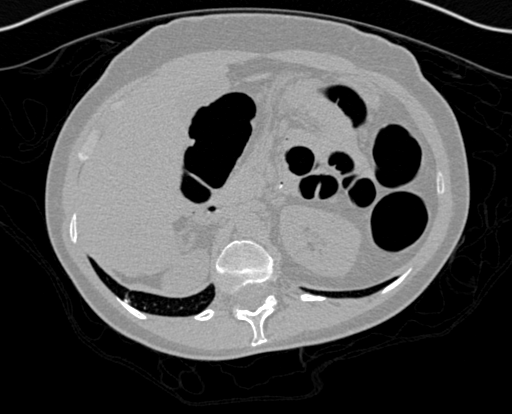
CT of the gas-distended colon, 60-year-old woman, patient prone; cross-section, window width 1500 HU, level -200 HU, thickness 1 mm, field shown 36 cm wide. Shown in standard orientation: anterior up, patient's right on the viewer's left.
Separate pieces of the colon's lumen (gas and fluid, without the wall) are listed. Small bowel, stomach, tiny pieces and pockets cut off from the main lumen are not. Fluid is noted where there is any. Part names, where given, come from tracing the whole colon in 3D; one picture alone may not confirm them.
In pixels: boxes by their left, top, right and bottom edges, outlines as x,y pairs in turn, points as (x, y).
Level: about 11 cm above the iliac crests. The open lumen of the colon shows in 4 places.
| Part | Side | Place | Width |
| --- | --- | --- | --- |
| hepatic flexure | on the patient's right | outline (184,174,191,177,208,190,209,195,206,200,196,202,185,196,181,189) | 1.3 cm |
| transverse colon running into the hepatic flexure | near the midline | (l=184, t=93, r=255, b=187) | 3.9 cm |
| descending colon | on the patient's left | (l=371, t=192, r=427, b=250) | 3.7 cm |
| transverse colon | on the patient's left | (l=373, t=125, r=420, b=186) | 3.2 cm |